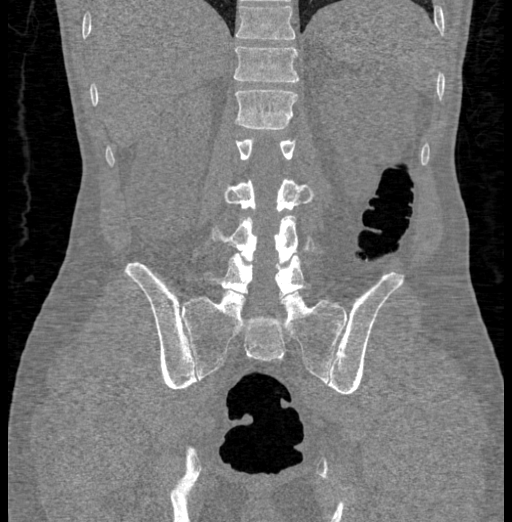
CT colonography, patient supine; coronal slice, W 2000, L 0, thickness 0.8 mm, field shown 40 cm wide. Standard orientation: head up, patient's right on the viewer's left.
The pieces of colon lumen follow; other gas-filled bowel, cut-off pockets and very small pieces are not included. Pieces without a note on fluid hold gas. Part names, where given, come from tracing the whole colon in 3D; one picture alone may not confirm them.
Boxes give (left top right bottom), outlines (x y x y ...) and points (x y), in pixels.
2 separate pieces of colon lumen.
Rectum, near the midline, at (220 374 302 473): 4.0 cm wide. Descending colon, on the patient's left, at outline (398 166 405 167 412 182 409 187 412 200 407 203 411 213 404 216 408 220 407 227 396 241 396 249 371 258 366 254 362 258 359 253 365 251 359 246 360 233 365 230 379 235 383 231 365 225 363 214 375 209 369 202 379 198 376 191 384 171 400 169): 2.5 cm wide.